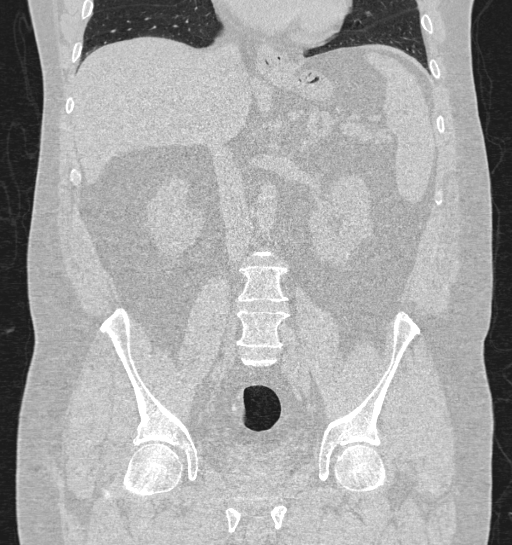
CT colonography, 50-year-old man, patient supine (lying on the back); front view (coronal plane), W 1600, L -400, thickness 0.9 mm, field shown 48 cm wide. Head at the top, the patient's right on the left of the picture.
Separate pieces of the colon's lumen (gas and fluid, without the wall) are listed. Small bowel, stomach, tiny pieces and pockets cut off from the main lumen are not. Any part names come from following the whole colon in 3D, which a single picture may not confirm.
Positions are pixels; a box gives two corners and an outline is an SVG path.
One piece of colon lumen.
1. Upper rectum or lowest sigmoid colon, near the midline: x1=244 y1=386 x2=280 y2=431; 3.2 cm wide; filled with gas.